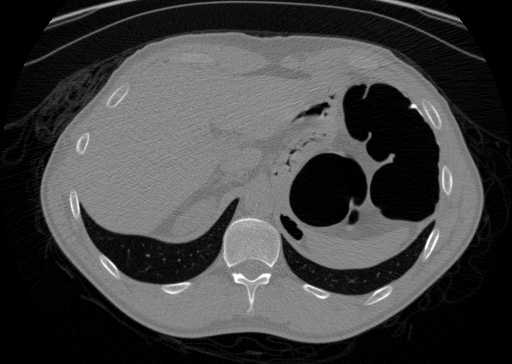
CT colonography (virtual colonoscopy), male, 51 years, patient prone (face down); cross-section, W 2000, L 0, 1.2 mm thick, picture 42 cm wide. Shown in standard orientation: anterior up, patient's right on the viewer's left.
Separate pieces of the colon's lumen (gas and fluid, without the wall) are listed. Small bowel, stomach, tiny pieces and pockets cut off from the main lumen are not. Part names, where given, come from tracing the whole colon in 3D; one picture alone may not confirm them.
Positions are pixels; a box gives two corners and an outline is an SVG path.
Height: about 16 cm above the top of the iliac crests. Colon lumen: 3 pieces.
Descending colon, on the patient's left, at x1=290 y1=154 x2=366 y2=225: 4.8 cm wide, gas-filled, no fluid. Transverse colon near the splenic flexure, on the patient's left, at x1=343 y1=84 x2=438 y2=220: 4.9 cm wide, gas-filled; some tagged residue lies along the wall. Descending colon, on the patient's left, at x1=349 y1=211 x2=357 y2=223: 0.6 cm wide, gas only.